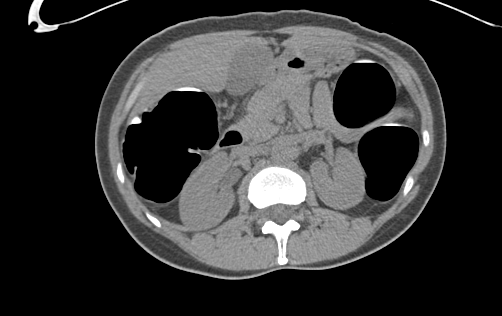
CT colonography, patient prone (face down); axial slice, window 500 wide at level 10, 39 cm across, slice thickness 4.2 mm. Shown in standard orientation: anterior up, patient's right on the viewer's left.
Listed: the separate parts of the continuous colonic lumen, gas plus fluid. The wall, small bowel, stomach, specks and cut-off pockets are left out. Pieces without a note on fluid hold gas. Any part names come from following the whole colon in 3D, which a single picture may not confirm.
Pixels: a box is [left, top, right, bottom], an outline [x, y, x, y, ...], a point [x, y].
Level: about 12 cm above the iliac crests. Colon lumen: 3 pieces.
Right colic (hepatic) flexure, on the patient's right, at [124, 92, 217, 201]: 4.4 cm wide, a little fluid, contrast-tagged, about 520 HU, up to 4 mm deep, fluid at [132, 119, 140, 123]. Transverse colon near the left colic (splenic) flexure, on the patient's left, at [335, 64, 393, 126]: 3.4 cm wide. Descending colon near the left colic (splenic) flexure, on the patient's left, at [359, 127, 417, 199]: 4.1 cm wide, gas-filled; some tagged residue lies along the wall.
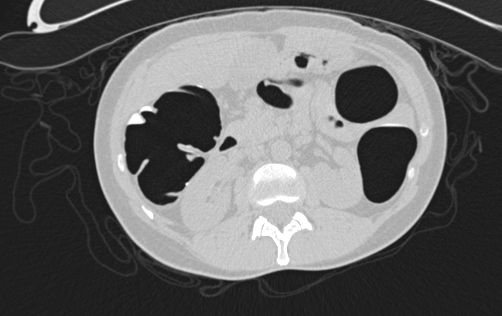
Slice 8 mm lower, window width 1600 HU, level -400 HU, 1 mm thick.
The open lumen of the colon shows in 3 places.
Right colic (hepatic) flexure, on the patient's right, at outline [184, 86, 210, 93, 218, 108, 220, 129, 212, 137, 214, 145, 206, 151, 190, 143, 176, 144, 189, 162, 198, 157, 203, 162, 180, 190, 164, 194, 176, 197, 173, 201, 156, 203, 144, 194, 138, 181, 149, 159, 144, 158, 134, 173, 128, 168, 127, 121, 138, 115, 144, 124, 146, 119, 141, 113, 155, 114, 158, 108, 154, 104, 165, 93, 195, 94]: 3.9 cm wide, under 5% fluid, contrast-tagged, about 600 HU, up to 9 mm deep, fluid at [127, 115, 143, 125]. Transverse colon near the left colic (splenic) flexure, on the patient's left, at [336, 66, 397, 122]: 4.2 cm wide. Descending colon near the left colic (splenic) flexure, on the patient's left, at [358, 127, 416, 202]: 4.0 cm wide, gas-filled; some tagged residue lies along the wall.
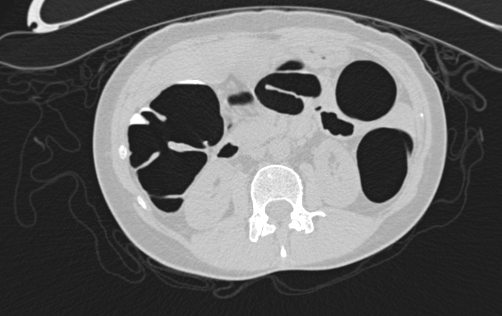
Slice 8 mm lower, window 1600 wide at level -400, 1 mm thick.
Colon lumen: 3 pieces.
Right colic (hepatic) flexure running into the ascending colon, on the patient's right, at outline [173, 85, 209, 87, 218, 102, 222, 134, 212, 145, 202, 140, 203, 147, 166, 142, 170, 150, 179, 153, 195, 151, 206, 155, 204, 164, 181, 193, 159, 197, 182, 200, 177, 209, 166, 211, 153, 202, 153, 195, 138, 177, 138, 170, 156, 159, 160, 151, 152, 152, 133, 166, 128, 131, 134, 115, 140, 115, 144, 123, 132, 125, 150, 123, 142, 112, 152, 113, 161, 122, 167, 119, 150, 104]: 4.1 cm wide, a little fluid, tagged bright, near 600 HU, up to 9 mm deep, fluid at [130, 115, 144, 125]. Transverse colon, on the patient's left, at [336, 61, 395, 120]: 4.5 cm wide. Descending colon, on the patient's left, at [357, 128, 412, 202]: 3.8 cm wide.